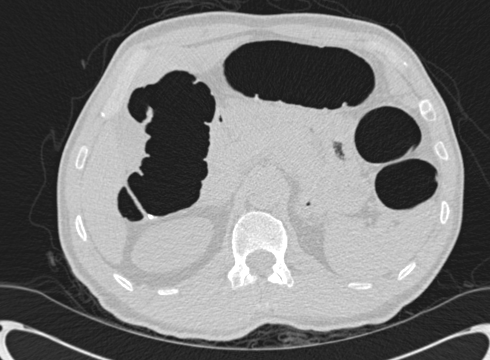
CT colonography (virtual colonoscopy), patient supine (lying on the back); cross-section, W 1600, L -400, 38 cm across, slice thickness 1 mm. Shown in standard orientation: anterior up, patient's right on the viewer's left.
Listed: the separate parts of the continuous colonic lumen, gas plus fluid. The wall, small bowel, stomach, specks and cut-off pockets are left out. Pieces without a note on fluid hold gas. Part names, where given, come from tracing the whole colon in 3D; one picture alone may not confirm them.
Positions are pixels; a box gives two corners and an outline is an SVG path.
Level: about 12 cm above the iliac crests. The open lumen of the colon shows in 5 places.
1. Ascending colon near the hepatic flexure, on the patient's right: outline M122 188L125 189L134 205L141 214L142 217L140 219L131 220L126 216H123L120 211L118 205V197Z; 1.2 cm wide.
2. Transverse colon running into the hepatic flexure, on the patient's right: x1=128 y1=71 x2=214 y2=219; 4.5 cm wide; a little fluid, contrast-tagged, about 230 HU, up to 5 mm deep, fluid at x1=146 y1=213 x2=159 y2=219.
3. Transverse colon, on the patient's left: x1=225 y1=41 x2=373 y2=108; 4.7 cm wide.
4. Transverse colon near the left colic (splenic) flexure, on the patient's left: x1=355 y1=107 x2=420 y2=162; 4.1 cm wide.
5. Descending colon near the left colic (splenic) flexure, on the patient's left: x1=375 y1=159 x2=436 y2=208; 3.6 cm wide.